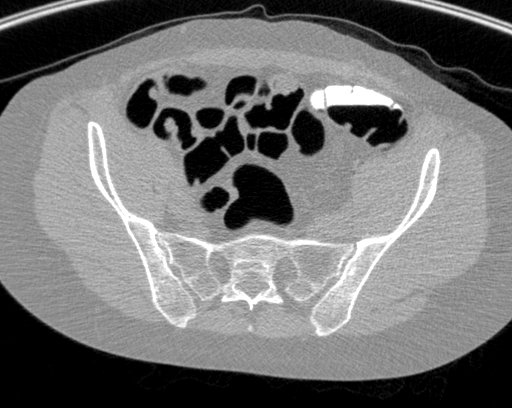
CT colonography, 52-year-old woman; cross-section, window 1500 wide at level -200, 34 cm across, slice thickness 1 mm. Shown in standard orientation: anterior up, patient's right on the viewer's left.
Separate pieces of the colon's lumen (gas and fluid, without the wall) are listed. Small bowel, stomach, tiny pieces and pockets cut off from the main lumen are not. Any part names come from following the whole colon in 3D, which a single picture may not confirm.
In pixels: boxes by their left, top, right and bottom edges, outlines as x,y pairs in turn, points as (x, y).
Position: prone, as the fluid layers on the front side.
Level: about 7 cm below the iliac crests. The open lumen of the colon shows in 3 places.
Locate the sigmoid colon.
On the patient's right, (l=203, t=188, r=227, b=210), 1.1 cm wide, no fluid; near the midline, outline (244,165,263,168,280,181,291,208,291,218,287,222,280,223,268,219,269,217,252,215,240,226,229,227,226,224,224,218,227,210,240,197,234,181,235,173), 2.9 cm wide, no fluid; sigmoid colon near the descending colon, on the patient's left, outline (329,86,359,86,391,99,400,107,397,124,404,121,405,131,393,141,375,144,368,140,378,129,377,126,371,126,361,136,357,135,351,131,351,122,339,123,332,118,329,106,316,107,316,91), 2.5 cm wide, fluid fills about 45%, tagged (1050 HU), up to 17 mm deep, fluid at (l=316, t=86, r=400, b=111).